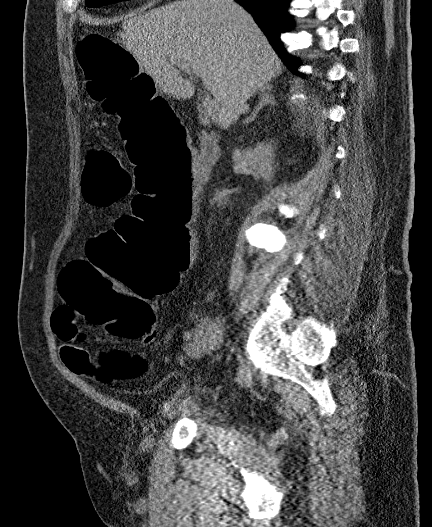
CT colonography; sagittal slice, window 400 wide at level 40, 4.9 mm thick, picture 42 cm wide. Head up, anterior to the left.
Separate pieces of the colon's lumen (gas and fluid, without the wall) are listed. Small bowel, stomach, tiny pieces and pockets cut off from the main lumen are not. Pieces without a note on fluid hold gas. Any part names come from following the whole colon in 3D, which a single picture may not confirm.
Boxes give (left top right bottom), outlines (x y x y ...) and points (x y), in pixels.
Position: supine (lying on the back), as the fluid layers on the back side.
The plane lies 4 cm right of the midline. Colon lumen: 4 pieces.
1. Colon: outline (76 261 91 266 110 283 108 286 115 293 144 302 151 312 148 328 145 327 136 336 115 333 107 326 119 322 122 319 120 316 95 323 69 303 60 292 58 281 61 272); 4.1 cm wide.
2. Colon: outline (90 35 133 58 137 70 126 83 141 75 151 80 154 92 143 105 164 105 155 100 162 99 183 128 184 146 208 168 200 214 183 223 196 234 197 255 176 271 172 287 150 297 87 256 87 244 110 231 128 247 116 222 129 216 146 224 132 202 160 195 137 188 140 164 129 156 122 116 106 109 107 95 97 99 88 90 96 72 85 73 77 50 81 44 85 51 90 47); 5.5 cm wide; 5% of it is fluid, not tagged, about 30 HU, up to 21 mm deep, fluid at (189 152 209 219) and (187 228 199 259).
3. Colon: (82 152 129 204); 3.7 cm wide.
4. Colon: outline (115 353 115 356 119 355 127 358 127 364 129 366 132 364 133 361 138 360 141 365 138 365 140 367 139 369 133 373 131 373 131 371 128 369 124 373 117 374 107 365 108 358); 1.7 cm wide.